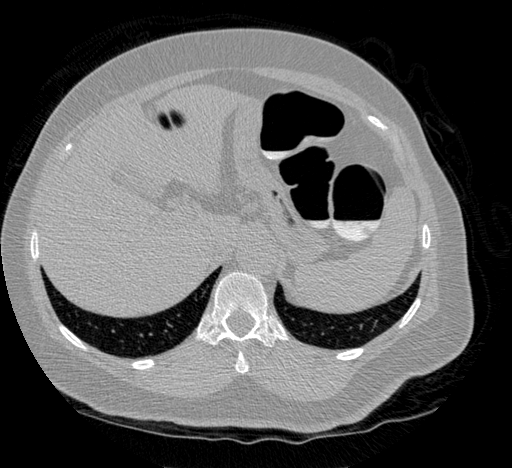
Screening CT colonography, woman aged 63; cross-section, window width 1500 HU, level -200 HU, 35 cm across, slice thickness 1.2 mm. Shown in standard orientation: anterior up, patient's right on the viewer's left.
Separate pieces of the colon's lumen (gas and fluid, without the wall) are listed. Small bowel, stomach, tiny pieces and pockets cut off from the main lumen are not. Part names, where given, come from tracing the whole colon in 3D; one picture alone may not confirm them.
Pixels: a box is [left, top, right, bottom], an outline [x, y, x, y, ...], a point [x, y].
Position: supine, as the fluid layers on the posterior side.
Level: about 14 cm above the top of the iliac crests. Colon lumen: 2 pieces.
Colonic loop, on the patient's left, at [261, 91, 343, 159]: 3.3 cm wide, fluid fills about 5%, contrast-tagged, about 350 HU, up to 8 mm deep, fluid at [261, 149, 286, 159]. Colonic loop, on the patient's left, at outline [310, 147, 324, 149, 324, 161, 333, 164, 327, 181, 329, 219, 334, 218, 335, 211, 334, 183, 343, 169, 359, 165, 374, 181, 382, 196, 382, 221, 369, 237, 348, 240, 331, 225, 319, 228, 308, 223, 296, 208, 291, 189, 299, 184, 288, 184, 279, 165]: 3.3 cm wide, about 15% fluid, tagged (310 HU), up to 16 mm deep, fluid at [306, 218, 382, 241].
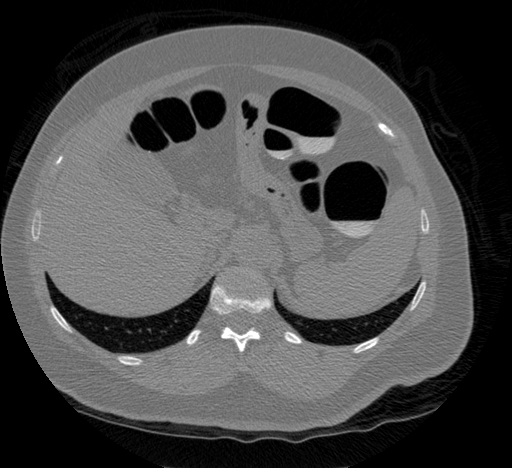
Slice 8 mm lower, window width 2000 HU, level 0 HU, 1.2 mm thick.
Colon lumen: 7 pieces.
Colonic loop, on the patient's right, at [131, 98, 195, 150]: 2.2 cm wide, filled with gas. Colonic loop, near the midline, at [191, 91, 225, 128]: 2.2 cm wide, no fluid. Colonic loop, near the midline, at [264, 129, 293, 159]: 1.6 cm wide, about 30% fluid, tagged bright, near 360 HU, up to 9 mm deep, fluid at [268, 147, 293, 159]. Colonic loop, on the patient's left, at [267, 87, 338, 136]: 2.8 cm wide, gas-filled; some tagged residue lies along the wall. Colonic loop, on the patient's left, at [291, 161, 317, 180]: 1.2 cm wide, no fluid. Colonic loop, on the patient's left, at [301, 183, 318, 211]: 1.2 cm wide, no fluid. Colonic loop, on the patient's left, at [324, 162, 385, 238]: 4.1 cm wide, fluid fills about 20%, tagged bright, near 310 HU, up to 14 mm deep, fluid at [329, 218, 380, 238].
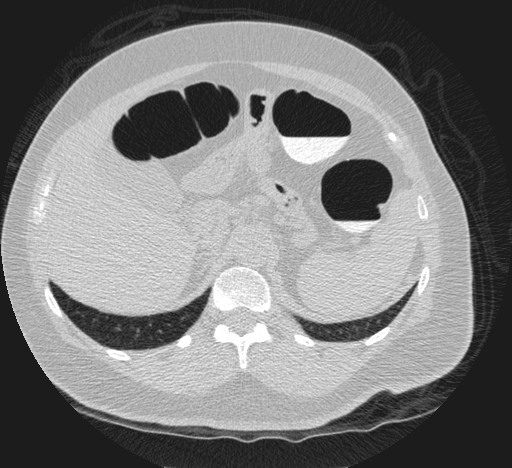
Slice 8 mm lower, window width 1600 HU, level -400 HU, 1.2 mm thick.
Colon lumen: 3 pieces.
Colonic loop, on the patient's right, at outline [200, 83, 209, 83, 218, 91, 220, 86, 224, 87, 237, 102, 237, 111, 228, 114, 227, 124, 220, 131, 206, 136, 195, 119, 200, 138, 176, 153, 163, 157, 150, 153, 147, 159, 132, 159, 118, 149, 113, 139, 114, 128, 124, 115, 129, 117, 132, 107, 168, 91, 178, 92, 186, 103, 185, 89]: 4.2 cm wide, gas only. Colonic loop, on the patient's left, at [273, 90, 350, 136]: 2.9 cm wide, gas, with bright residue at its wall. Colonic loop, on the patient's left, at [322, 160, 391, 232]: 4.0 cm wide, 10% of it is fluid, contrast-tagged, about 290 HU, up to 10 mm deep, fluid at [332, 218, 380, 232].